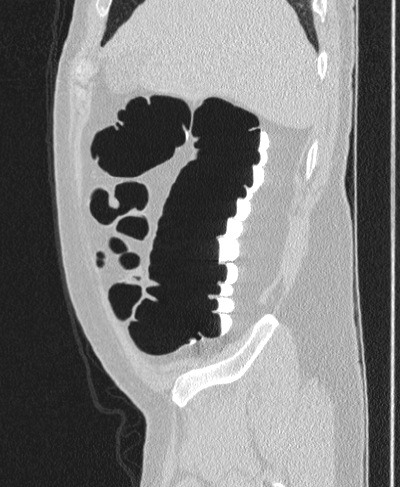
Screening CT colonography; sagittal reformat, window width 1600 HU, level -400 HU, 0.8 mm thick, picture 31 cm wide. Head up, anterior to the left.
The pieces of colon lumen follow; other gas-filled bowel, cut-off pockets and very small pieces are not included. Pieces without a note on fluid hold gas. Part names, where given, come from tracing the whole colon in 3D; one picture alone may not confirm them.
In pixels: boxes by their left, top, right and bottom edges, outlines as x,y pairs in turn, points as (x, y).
Patient supine (face up): fluid settles along the posterior wall.
The plane lies 11 cm right of the midline. 2 separate pieces of colon lumen.
| Part | Place | Width | Content |
| --- | --- | --- | --- |
| transverse colon | (l=91, t=96, r=190, b=176) | 4.4 cm | gas |
| stretch from the right colic (hepatic) flexure to the cecum-ascending junction | outline (213,97,252,114,258,125,247,130,264,131,268,140,263,178,235,239,238,253,216,263,237,268,234,281,216,281,232,292,206,296,232,301,231,310,210,311,228,313,231,324,223,334,207,337,198,330,198,340,190,337,172,351,153,354,136,344,129,325,139,320,136,310,145,299,158,301,146,290,160,284,149,272,158,223,181,170,198,157,195,110) | 6.2 cm | about 15% fluid, tagged (1090 HU), fluid at outline (260,131,265,132,268,140,265,149,266,160,261,167,263,178,259,186,252,192,248,201,250,210,241,221,242,230,235,239,238,247,236,257,233,260,217,262,219,258,217,257,219,251,217,245,219,243,215,238,224,234,225,220,235,216,235,201,237,198,244,198,246,194,244,187,249,187,252,184,251,166,256,165,259,161,257,146), (l=224, t=264, r=237, b=281), (l=219, t=284, r=232, b=294), (l=215, t=298, r=233, b=310) and (l=217, t=313, r=231, b=333) |